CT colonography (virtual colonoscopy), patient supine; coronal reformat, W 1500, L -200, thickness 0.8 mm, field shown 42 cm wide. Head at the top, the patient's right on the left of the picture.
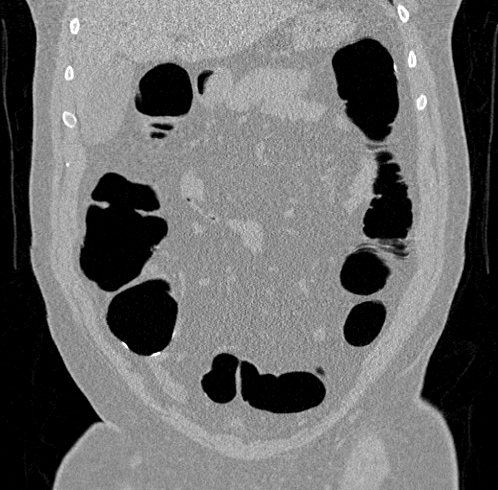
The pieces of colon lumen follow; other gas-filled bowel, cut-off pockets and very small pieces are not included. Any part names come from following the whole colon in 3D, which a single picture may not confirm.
Boxes give (left top right bottom), outlines (x y x y ...) and points (x y), in pixels.
9 separate pieces of colon lumen.
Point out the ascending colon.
On the patient's right, outline (109 173 148 186 159 206 151 210 133 209 143 218 162 219 167 228 158 243 149 247 151 254 139 273 112 291 102 289 89 278 80 263 89 207 105 209 110 205 107 200 92 197 100 178), 5.5 cm wide, gas-filled, no fluid.
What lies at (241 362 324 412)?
Sigmoid colon, 3.3 cm wide, filled with gas.
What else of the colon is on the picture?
Cecum, on the patient's right, (106 280 176 355), 5.0 cm wide, gas-filled; some tagged residue lies along the wall.
Hepatic flexure, on the patient's right, (135 63 192 115), 4.1 cm wide, gas-filled, no fluid.
Sigmoid colon, near the midline, (201 353 237 402), 2.6 cm wide, filled with gas.
Descending colon running into the splenic flexure, on the patient's left, (332 38 398 140), 4.8 cm wide, gas-filled, no fluid.
Sigmoid colon near the descending colon, on the patient's left, (340 251 388 294), 3.5 cm wide, gas only.
Sigmoid colon, on the patient's left, (344 301 385 345), 2.9 cm wide, gas only.
Descending colon, on the patient's left, outline (382 152 391 157 383 164 392 163 398 167 399 170 394 173 398 175 395 182 405 185 405 197 410 201 411 222 405 228 407 231 404 237 370 237 363 229 365 214 368 209 374 207 370 204 372 199 383 196 381 193 376 194 374 190 381 164 376 158), 3.2 cm wide, gas only.